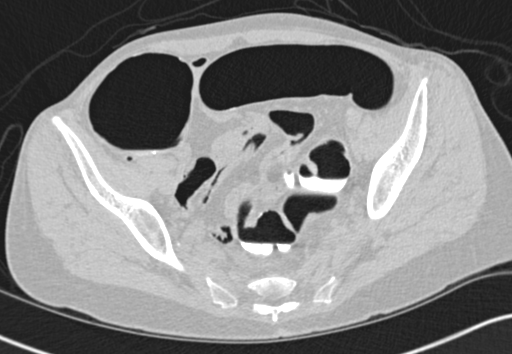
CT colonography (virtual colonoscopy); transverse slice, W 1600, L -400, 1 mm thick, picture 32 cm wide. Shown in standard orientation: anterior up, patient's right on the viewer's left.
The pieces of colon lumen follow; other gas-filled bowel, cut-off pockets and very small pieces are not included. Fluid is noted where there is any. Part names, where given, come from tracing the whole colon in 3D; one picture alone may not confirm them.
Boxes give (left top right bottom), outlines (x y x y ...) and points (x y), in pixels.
Position: supine (face up), as the fluid layers on the back side.
Level: about 9 cm below the top of the iliac crests. The open lumen of the colon shows in 6 places.
1. Cecum, on the patient's right: (90 54 192 156); 5.7 cm wide; under 5% fluid, near 110 HU, up to 6 mm deep, fluid at (128 147 170 156).
2. Sigmoid colon, across the midline: (200 45 392 109); 3.3 cm wide.
3. Sigmoid colon, near the midline: outline (243 206 247 208 247 212 242 218 241 227 243 229 255 228 264 213 275 212 284 227 294 235 290 246 285 250 274 247 269 253 255 253 245 249 241 244 242 239 239 235 238 225 240 211); 1.9 cm wide; fluid fills about 30%, contrast-tagged, about 1250 HU, up to 9 mm deep, fluid at (241 240 290 253).
4. Sigmoid colon, near the midline: outline (295 196 333 198 334 203 326 209 308 211 296 230 284 211 287 200); 1.5 cm wide.
5. Sigmoid colon, near the midline: (299 166 313 189); 0.8 cm wide; 70% of it is fluid, tagged bright, near 1040 HU, up to 10 mm deep, fluid at (299 174 313 189).
6. Sigmoid colon, on the patient's left: (310 141 349 191); 1.9 cm wide; fluid fills about 30%, contrast-tagged, about 1220 HU, up to 10 mm deep, fluid at (317 176 346 191).